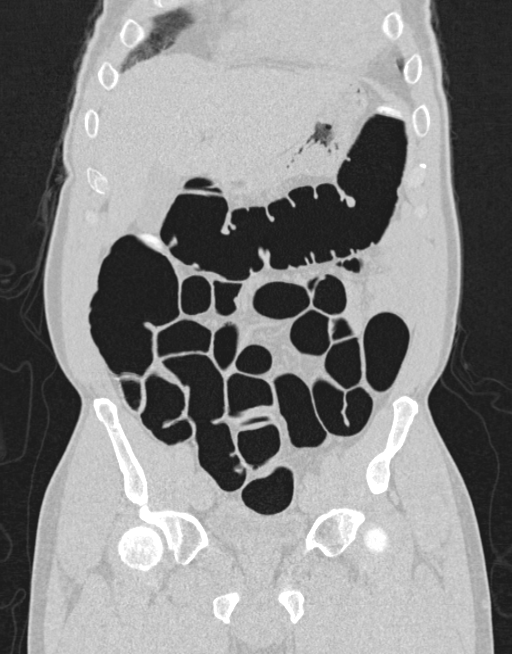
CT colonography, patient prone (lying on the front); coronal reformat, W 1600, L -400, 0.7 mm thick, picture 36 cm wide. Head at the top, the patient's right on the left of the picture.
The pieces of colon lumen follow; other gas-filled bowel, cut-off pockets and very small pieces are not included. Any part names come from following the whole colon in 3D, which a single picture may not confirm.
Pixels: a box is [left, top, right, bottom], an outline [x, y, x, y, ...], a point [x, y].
7 separate pieces of colon lumen.
1. Colonic loop, on the patient's right: [89, 235, 178, 374]; 5.3 cm wide; no fluid.
2. Colonic loop, across the midline: outline [376, 115, 401, 121, 406, 140, 397, 197, 376, 242, 355, 252, 350, 247, 345, 256, 331, 248, 332, 257, 321, 262, 310, 250, 311, 262, 304, 256, 305, 264, 284, 269, 273, 267, 269, 249, 259, 246, 260, 269, 250, 266, 246, 278, 228, 279, 172, 254, 178, 244, 174, 234, 168, 244, 162, 239, 162, 226, 180, 194, 223, 198, 227, 209, 219, 231, 224, 235, 228, 226, 237, 228, 234, 210, 263, 207, 273, 222, 268, 206, 284, 198, 294, 208, 289, 193, 298, 188, 310, 187, 317, 199, 317, 187, 331, 184, 339, 200, 354, 207, 356, 200, 340, 187, 338, 174]; 3.8 cm wide; gas-filled; some tagged residue lies along the wall.
3. Colonic loop, on the patient's right: [185, 179, 219, 191]; 0.7 cm wide; gas only.
4. Colonic loop, near the midline: [228, 374, 271, 414]; 2.2 cm wide; no fluid.
5. Colonic loop, near the midline: [238, 425, 279, 468]; 2.3 cm wide; gas only.
6. Colonic loop, near the midline: [242, 467, 292, 513]; 2.5 cm wide; gas-filled, no fluid.
7. Colonic loop, on the patient's left: [364, 313, 408, 390]; 3.1 cm wide; gas only.